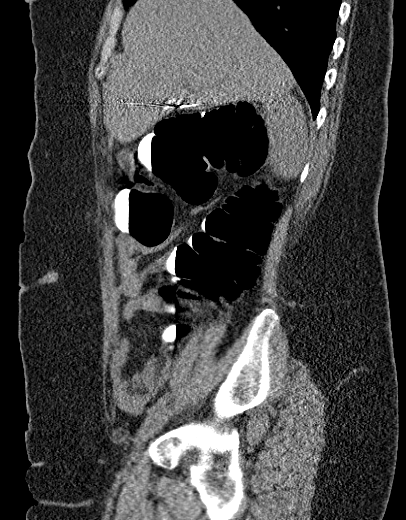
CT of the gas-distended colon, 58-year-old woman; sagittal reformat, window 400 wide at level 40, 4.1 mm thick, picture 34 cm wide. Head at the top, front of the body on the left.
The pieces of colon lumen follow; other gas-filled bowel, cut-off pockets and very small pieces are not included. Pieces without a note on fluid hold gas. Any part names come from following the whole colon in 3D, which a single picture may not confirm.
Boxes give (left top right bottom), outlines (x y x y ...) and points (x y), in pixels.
The fluid lies against the front wall of the bowel, so the patient is prone (lying on the front).
The plane lies 7 cm right of the midline. 4 separate pieces of colon lumen.
Colon at (115 190 171 244): 3.6 cm wide, 25% of it is fluid, contrast-tagged, about 910 HU, up to 14 mm deep, fluid at (115 190 131 232). Colon at outline (240 103 248 104 254 111 249 128 252 131 257 118 261 120 265 148 261 164 251 173 242 174 244 162 240 156 236 158 235 170 230 171 226 157 216 166 200 151 206 165 203 171 215 177 214 189 204 201 185 200 171 182 140 159 141 141 155 132 161 122 194 114 202 119 205 114 228 106 236 115): 4.5 cm wide, 5% of it is fluid, tagged bright, near 1050 HU, up to 17 mm deep, fluid at (138 132 157 170). Colon at (164 325 185 339): 0.8 cm wide, 80% of it is fluid, contrast-tagged, about 940 HU, up to 13 mm deep, fluid at (164 326 179 339). Colon at outline (247 187 264 188 275 198 271 202 279 204 273 219 259 221 271 226 263 252 248 246 242 249 259 259 253 264 257 272 247 287 232 276 230 279 238 290 231 297 222 293 207 295 184 281 195 282 195 277 171 273 167 262 174 248 181 245 200 256 193 244 196 234 201 233 214 243 227 244 226 239 203 230 202 222 217 210 230 216 232 212 224 208 230 205 228 199 241 200 237 194): 3.2 cm wide, under 5% fluid, tagged bright, near 810 HU, up to 9 mm deep, fluid at (202 221 206 230) and (167 248 177 273).